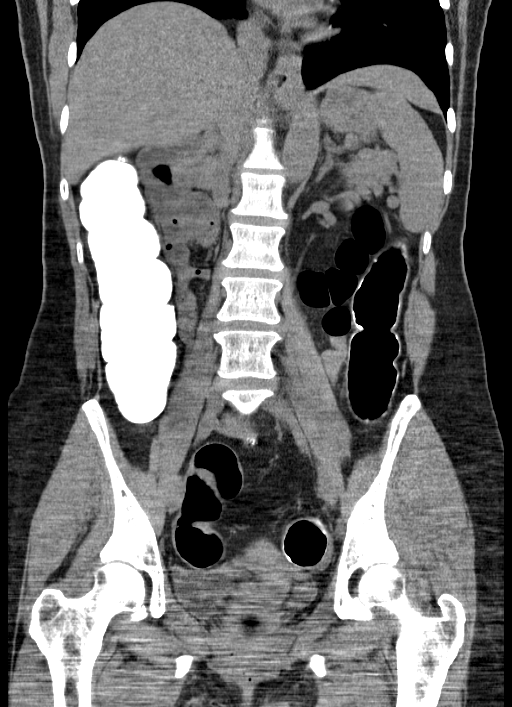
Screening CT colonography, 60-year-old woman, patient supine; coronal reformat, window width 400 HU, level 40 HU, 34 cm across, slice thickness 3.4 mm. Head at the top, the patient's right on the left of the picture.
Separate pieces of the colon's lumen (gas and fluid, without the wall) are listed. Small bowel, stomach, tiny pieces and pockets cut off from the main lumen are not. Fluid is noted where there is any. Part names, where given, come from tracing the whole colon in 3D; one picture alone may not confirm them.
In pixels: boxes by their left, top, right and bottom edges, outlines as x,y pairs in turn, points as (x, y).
The open lumen of the colon shows in 5 places.
Ascending colon, on the patient's right, at outline (107,161,123,162,134,170,135,186,143,202,142,218,158,239,155,258,165,265,170,277,171,291,164,304,173,307,175,331,167,337,175,346,175,356,164,387,164,404,146,422,133,422,125,416,108,380,106,356,112,355,102,348,100,317,105,304,99,288,103,280,91,253,89,231,81,219,82,184): 4.6 cm wide, filled with fluid, tagged (1060 HU). Sigmoid colon, on the patient's right, at outline (190,478,197,478,218,503,219,509,213,519,206,517,186,521,189,527,197,530,202,536,214,537,219,544,218,556,204,566,188,560,181,554,177,545,176,531,180,526,179,520,185,516,183,506): 2.0 cm wide. Sigmoid colon, near the midline, at outline (211,445,223,446,231,452,234,457,240,481,238,488,232,494,227,495,224,492,221,475,217,470,210,467,198,466,196,462,198,453): 1.6 cm wide. Sigmoid colon, on the patient's left, at (l=285, t=523, r=325, b=564): 2.5 cm wide. Descending colon, on the patient's left, at (l=349, t=254, r=404, b=416): 3.0 cm wide, gas-filled; some tagged residue lies along the wall.